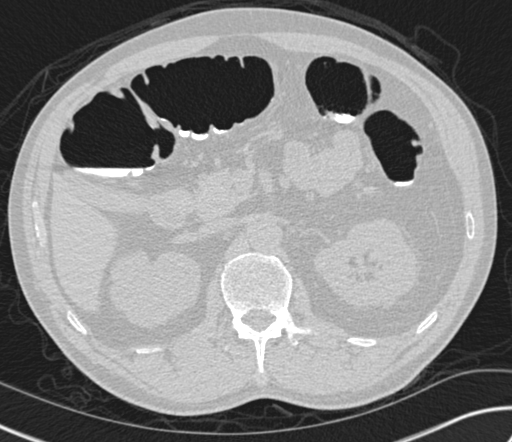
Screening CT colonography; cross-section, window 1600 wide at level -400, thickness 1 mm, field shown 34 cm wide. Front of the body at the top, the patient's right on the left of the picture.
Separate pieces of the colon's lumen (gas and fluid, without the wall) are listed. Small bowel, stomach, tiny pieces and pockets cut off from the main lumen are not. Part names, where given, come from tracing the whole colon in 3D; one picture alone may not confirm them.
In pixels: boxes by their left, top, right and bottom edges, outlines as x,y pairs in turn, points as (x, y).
Position: supine (face up), as the fluid layers on the back side.
The slice lies about 11 cm above the iliac crests. The open lumen of the colon shows in 5 places.
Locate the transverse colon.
Transverse colon running into the hepatic flexure, on the patient's right, (l=131, t=56, r=273, b=139), 4.6 cm wide, under 5% fluid, contrast-tagged, about 990 HU, up to 7 mm deep, fluid at (l=210, t=125, r=226, b=133) and (l=180, t=129, r=208, b=139); on the patient's left, (l=306, t=57, r=366, b=122), 3.3 cm wide, 5% of it is fluid, tagged (820 HU), up to 8 mm deep, fluid at (l=332, t=111, r=354, b=122); on the patient's left, (l=372, t=77, r=379, b=99), 0.5 cm wide, gas-filled, no fluid.
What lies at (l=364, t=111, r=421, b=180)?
Descending colon, 2.6 cm wide, gas-filled; some tagged residue lies along the wall.
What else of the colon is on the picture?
Ascending colon near the hepatic flexure, on the patient's right, outline (122,88,131,94,152,130,161,127,172,134,171,151,162,157,159,145,154,143,149,156,152,168,138,175,101,175,73,169,60,148,63,133,73,132,74,115,98,93,124,99), 5.0 cm wide, about 10% fluid, tagged bright, near 870 HU, up to 7 mm deep, fluid at (l=72, t=165, r=152, b=175).